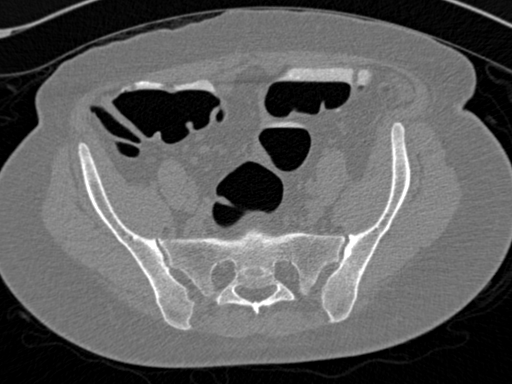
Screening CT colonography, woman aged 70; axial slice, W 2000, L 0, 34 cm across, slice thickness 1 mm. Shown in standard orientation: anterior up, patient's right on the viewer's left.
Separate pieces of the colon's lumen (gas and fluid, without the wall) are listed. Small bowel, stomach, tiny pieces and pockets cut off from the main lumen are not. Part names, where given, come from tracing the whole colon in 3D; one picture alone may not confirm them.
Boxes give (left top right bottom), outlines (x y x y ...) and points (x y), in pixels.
The fluid lies against the anterior wall of the bowel, so the patient is prone.
Height: about 5 cm below the iliac crests. Colon lumen: 6 pieces.
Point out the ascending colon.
On the patient's right, outline (95 107 107 113 116 122 136 137 139 141 133 141 129 138 119 136 111 132 102 122 96 112 92 110 92 108), 0.8 cm wide, filled with gas; ascending colon near the cecum, on the patient's right, (113 81 218 142), 3.2 cm wide, about 15% fluid, contrast-tagged, about 470 HU, up to 9 mm deep, fluid at (122 81 214 94); on the patient's right, (117 143 138 156), 0.7 cm wide, gas-filled, no fluid.
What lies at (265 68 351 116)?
Sigmoid colon, 2.7 cm wide, fluid fills about 30%, contrast-tagged, about 450 HU, up to 12 mm deep, fluid at (277 68 351 85).
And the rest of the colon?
Sigmoid colon, near the midline, outline (247 162 258 164 279 179 282 185 280 201 271 210 247 208 231 223 218 223 213 213 216 203 232 208 236 206 224 195 218 194 217 187 229 174), 3.0 cm wide, gas-filled, no fluid.
Sigmoid colon, near the midline, (259 123 309 170), 2.8 cm wide, fluid fills about 10%, tagged bright, near 430 HU, up to 5 mm deep, fluid at (266 123 304 129).